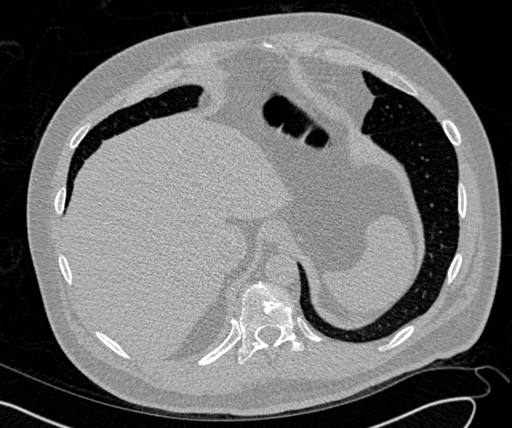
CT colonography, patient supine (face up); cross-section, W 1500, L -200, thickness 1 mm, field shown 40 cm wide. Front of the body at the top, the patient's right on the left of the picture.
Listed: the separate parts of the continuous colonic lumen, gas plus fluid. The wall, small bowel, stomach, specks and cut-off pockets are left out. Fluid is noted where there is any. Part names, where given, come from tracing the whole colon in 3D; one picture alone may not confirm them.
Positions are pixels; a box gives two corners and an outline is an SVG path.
Height: about 20 cm above the top of the iliac crests. 2 separate pieces of colon lumen.
Transverse colon, near the midline, at outline M275 96H282L285 98L296 108L294 110L295 113L296 111L303 113L310 122L307 125H304V130L297 136L284 131L283 121L276 126L271 125L265 118L264 106L267 101Z: 2.0 cm wide. Transverse colon, on the patient's left, at x1=306 y1=128 x2=327 y2=146: 1.3 cm wide.